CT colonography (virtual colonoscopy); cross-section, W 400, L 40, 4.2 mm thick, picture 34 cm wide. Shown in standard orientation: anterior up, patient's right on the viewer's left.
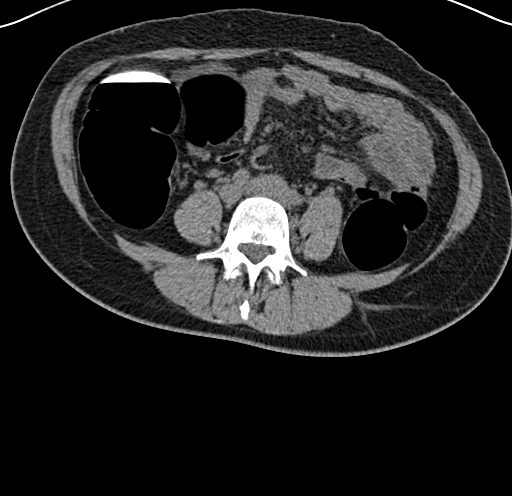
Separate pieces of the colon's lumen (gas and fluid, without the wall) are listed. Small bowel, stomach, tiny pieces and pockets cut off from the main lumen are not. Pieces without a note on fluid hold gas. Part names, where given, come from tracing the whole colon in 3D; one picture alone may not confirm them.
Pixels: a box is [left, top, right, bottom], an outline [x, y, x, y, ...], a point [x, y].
The fluid lies against the front wall of the bowel, so the patient is prone (face down).
The slice lies about 1 cm above the top of the iliac crests. 3 separate pieces of colon lumen.
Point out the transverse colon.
On the patient's right, [186, 78, 239, 142], 3.2 cm wide.
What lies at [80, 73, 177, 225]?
Ascending colon near the cecum, 5.4 cm wide, 5% of it is fluid, tagged bright, near 590 HU, up to 8 mm deep, fluid at [103, 73, 169, 84].
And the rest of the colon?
Descending colon near the sigmoid colon, on the patient's left, [344, 201, 404, 268], 3.8 cm wide.
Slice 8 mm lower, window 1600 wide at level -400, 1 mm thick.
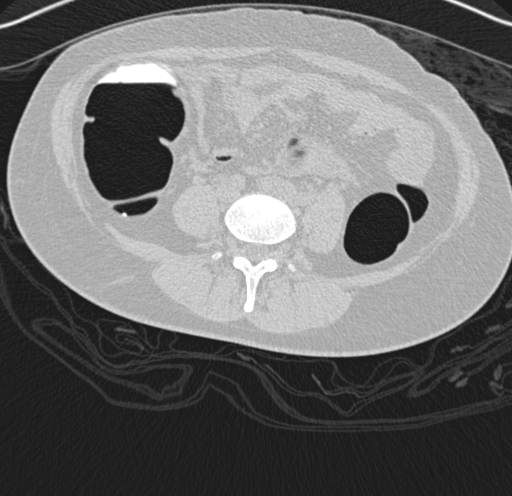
3 separate pieces of colon lumen.
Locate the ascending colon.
Ascending colon near the cecum, on the patient's right, [83, 64, 183, 199], 5.3 cm wide, 10% of it is fluid, tagged (610 HU), up to 15 mm deep, fluid at [99, 64, 174, 86]; on the patient's right, outline [153, 198, 156, 200, 155, 203, 144, 212, 128, 214, 126, 211, 120, 212, 115, 208, 119, 205, 129, 204], 0.8 cm wide.
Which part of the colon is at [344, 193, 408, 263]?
Descending colon near the sigmoid colon, 3.7 cm wide.
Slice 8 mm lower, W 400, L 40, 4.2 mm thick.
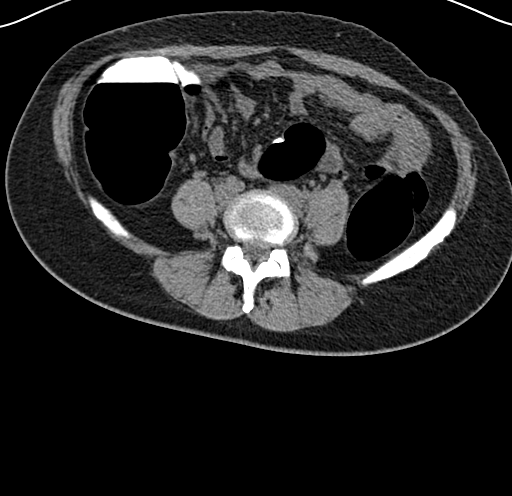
Colon lumen: 4 pieces.
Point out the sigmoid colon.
Near the midline, [262, 125, 323, 177], 2.4 cm wide.
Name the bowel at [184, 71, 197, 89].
Cecum, 0.9 cm wide, 90% of it is fluid, tagged bright, near 550 HU, up to 11 mm deep, fluid at [184, 71, 197, 86].
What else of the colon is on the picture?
Ascending colon near the cecum, on the patient's right, [85, 57, 184, 202], 6.2 cm wide, 15% of it is fluid, contrast-tagged, about 610 HU, up to 20 mm deep, fluid at [99, 57, 179, 86].
Descending colon near the sigmoid colon, on the patient's left, [348, 181, 412, 257], 3.8 cm wide.